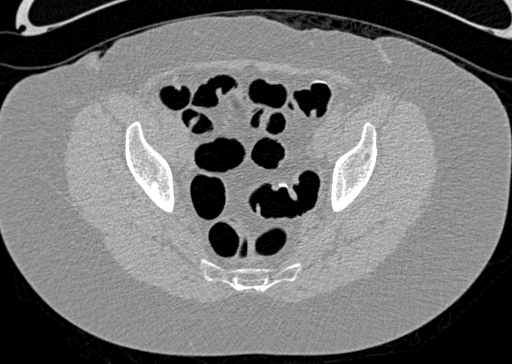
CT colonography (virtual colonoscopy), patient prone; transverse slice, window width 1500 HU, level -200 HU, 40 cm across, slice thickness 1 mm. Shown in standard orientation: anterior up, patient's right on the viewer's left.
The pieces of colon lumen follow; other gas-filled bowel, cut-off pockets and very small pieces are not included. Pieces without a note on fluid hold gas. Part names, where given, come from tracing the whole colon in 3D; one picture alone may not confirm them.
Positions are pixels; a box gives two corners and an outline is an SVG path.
Height: about 9 cm below the iliac crests. 5 separate pieces of colon lumen.
| Part | Side | Place | Width | Content |
| --- | --- | --- | --- | --- |
| sigmoid colon | on the patient's right | x1=191 y1=175 x2=224 y2=219 | 2.5 cm | gas |
| rectosigmoid region | near the midline | x1=209 y1=223 x2=238 y2=256 | 2.1 cm | gas |
| sigmoid colon | on the patient's left | outline M306 171L313 172L319 181L313 206L301 214L297 213L291 217L285 215L266 217L261 214V207L257 201L254 211L250 203L251 196L266 184L270 185V189L275 192L280 188H285L288 196L296 201L298 195L293 186L299 184L300 175Z | 2.0 cm | gas-filled; some tagged residue lies along the wall |
| rectum near the sigmoid colon | near the midline | x1=256 y1=229 x2=285 y2=254 | 1.7 cm | gas |
| sigmoid colon | on the patient's left | outline M319 81L326 85L330 94L325 105V110L321 115L318 116L317 109L314 107L309 110L307 115L300 107L297 99L294 96V93L296 91L299 92L302 90L310 91L312 89L311 86L313 84H318Z | 1.6 cm | gas-filled; some tagged residue lies along the wall |
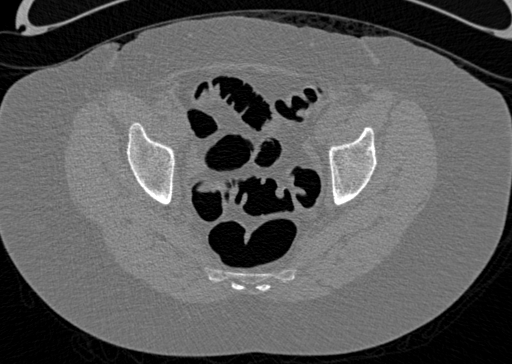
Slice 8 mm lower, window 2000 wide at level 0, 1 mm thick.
The open lumen of the colon shows in 6 places.
| Part | Side | Place | Width |
| --- | --- | --- | --- |
| sigmoid colon | on the patient's right | outline M197 184L194 189L196 192H219L221 212L213 220H206L201 217L194 206L192 201V190L193 187Z | 2.0 cm |
| rectum near the sigmoid colon | across the midline | x1=209 y1=219 x2=295 y2=266 | 2.8 cm |
| sigmoid colon | near the midline | outline M252 177L259 179L261 185L267 179H272L276 184L274 195L278 199H282L285 196L284 190L286 189L293 208L291 210L284 209L254 215L246 212L243 206L248 199V193L244 191L238 203L235 199L240 190L238 183Z | 2.1 cm |
| sigmoid colon | on the patient's left | outline M294 96L300 98L307 103L306 107H300L294 113L297 117L301 118V120L299 121L284 116L277 110L275 105L276 101L280 100L288 108H291L292 98Z | 0.9 cm |
| sigmoid colon | on the patient's left | outline M297 167L300 169H309L314 171L319 179V192L314 199L312 205L307 207L304 206L296 196L299 195L304 197L307 195L306 191L301 186L294 184L295 175L292 172Z | 1.5 cm |
| sigmoid colon | on the patient's left | x1=304 y1=89 x2=316 y2=101 | 0.7 cm |
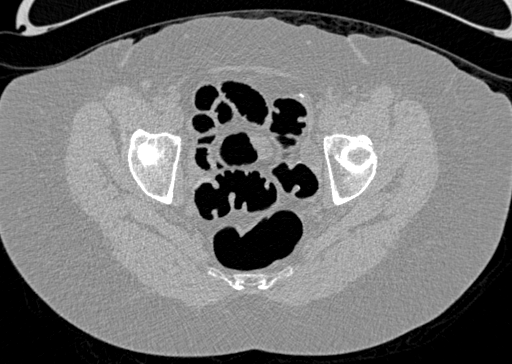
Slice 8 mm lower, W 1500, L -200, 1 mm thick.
Colon lumen: 4 pieces.
| Part | Side | Place | Width |
| --- | --- | --- | --- |
| sigmoid colon | near the midline | outline M236 170L243 172L245 176L256 171L261 179L264 178L263 187L267 191L270 183L274 186L275 200L262 209L250 211L245 200L239 208H236V194L230 191L226 196L229 210L225 214L219 216L215 207L210 210L212 216L210 219L203 217L195 201L196 191L206 183L215 190L218 189L220 184L216 176L224 177L225 171L232 174Z | 2.0 cm |
| rectum near the sigmoid colon | across the midline | x1=214 y1=211 x2=301 y2=269 | 3.1 cm |
| sigmoid colon | on the patient's left | outline M278 99H292L304 108L305 114L299 115L296 118L297 123H304V126L300 128V133L295 134L292 132H286L282 135L288 139H292L294 141L293 144L282 143L279 139L281 134L270 129L274 121L273 112L278 115L280 113V109L274 105L275 101Z | 1.7 cm |
| sigmoid colon | on the patient's left | outline M283 163L288 170H292L299 164L308 168L317 181V188L315 191L311 195L304 197L297 196L295 194L301 188L297 183H295L289 191H286L277 176L273 173V170Z | 1.5 cm |